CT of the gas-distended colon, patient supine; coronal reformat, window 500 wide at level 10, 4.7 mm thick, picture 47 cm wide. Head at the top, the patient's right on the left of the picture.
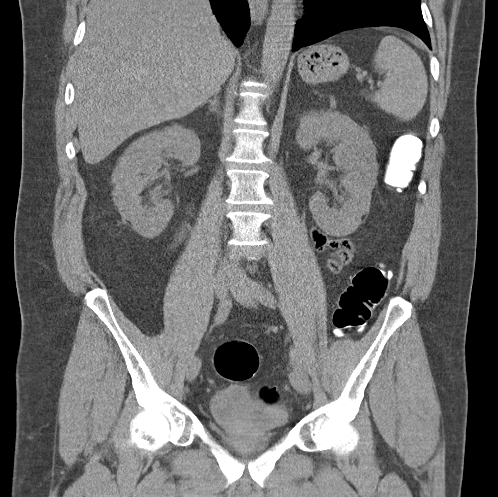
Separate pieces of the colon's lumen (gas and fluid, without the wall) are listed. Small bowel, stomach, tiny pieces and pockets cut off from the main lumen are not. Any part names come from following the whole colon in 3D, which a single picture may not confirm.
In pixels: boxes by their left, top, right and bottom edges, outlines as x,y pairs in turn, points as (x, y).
The open lumen of the colon shows in 3 places.
1. Colonic loop, near the midline: (l=216, t=343, r=257, b=379); 3.2 cm wide; filled with gas.
2. Colonic loop, on the patient's left: outline (367,268,374,268,385,279,382,294,378,295,378,300,375,298,372,300,369,297,366,300,362,297,357,298,369,312,367,318,361,312,356,314,356,318,361,320,362,323,337,326,333,319,337,311,342,312,344,309,340,303,342,296,349,292,350,287,355,286,353,279); 2.6 cm wide; gas, with bright residue at its wall.
3. Colonic loop, on the patient's left: (l=384, t=136, r=421, b=190); 2.6 cm wide; filled with fluid, contrast-tagged, about 770 HU.